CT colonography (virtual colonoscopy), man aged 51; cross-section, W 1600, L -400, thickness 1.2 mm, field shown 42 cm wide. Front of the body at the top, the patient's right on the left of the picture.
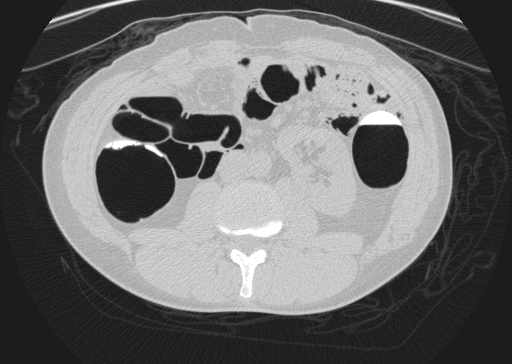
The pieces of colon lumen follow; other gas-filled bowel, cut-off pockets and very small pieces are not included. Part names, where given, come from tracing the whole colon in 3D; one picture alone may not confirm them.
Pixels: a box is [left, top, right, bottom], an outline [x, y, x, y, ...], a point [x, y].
Patient prone: fluid settles along the front wall.
The slice lies about 5 cm above the iliac crests. Colon lumen: 2 pieces.
| Part | Side | Place | Width | Content |
| --- | --- | --- | --- | --- |
| ascending colon | on the patient's right | [96, 140, 174, 221] | 5.7 cm | 5% of it is fluid, contrast-tagged, about 590 HU, up to 9 mm deep, fluid at [104, 140, 136, 150] |
| descending colon | on the patient's left | [353, 110, 407, 187] | 4.5 cm | 15% of it is fluid, contrast-tagged, about 1260 HU, up to 14 mm deep, fluid at [361, 110, 400, 126] |